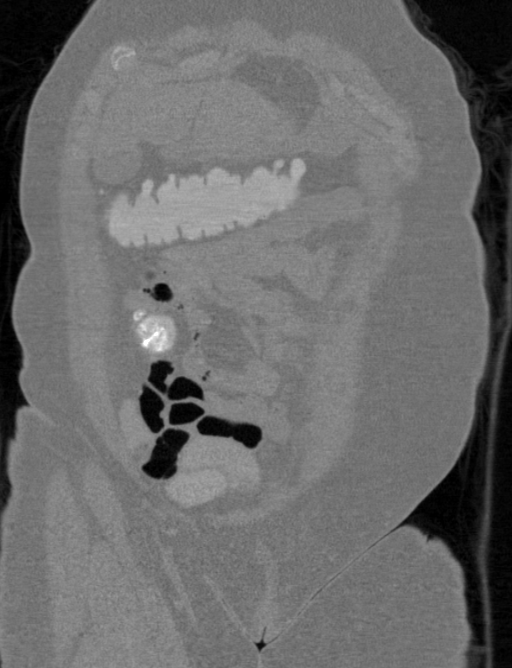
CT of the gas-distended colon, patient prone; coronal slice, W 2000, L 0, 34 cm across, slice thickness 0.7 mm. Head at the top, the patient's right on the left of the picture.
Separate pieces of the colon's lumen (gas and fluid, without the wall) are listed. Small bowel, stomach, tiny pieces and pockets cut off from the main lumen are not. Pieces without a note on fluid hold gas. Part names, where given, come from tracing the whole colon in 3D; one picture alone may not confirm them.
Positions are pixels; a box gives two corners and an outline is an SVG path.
The open lumen of the colon shows in 2 places.
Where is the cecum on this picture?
On the patient's right, x1=147 y1=343 x2=171 y2=356, 0.4 cm wide, fluid-filled, almost no gas, tagged (300 HU).
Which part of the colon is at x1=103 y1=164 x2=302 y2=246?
Transverse colon, 4.2 cm wide, fluid-filled, almost no gas, tagged (280 HU).